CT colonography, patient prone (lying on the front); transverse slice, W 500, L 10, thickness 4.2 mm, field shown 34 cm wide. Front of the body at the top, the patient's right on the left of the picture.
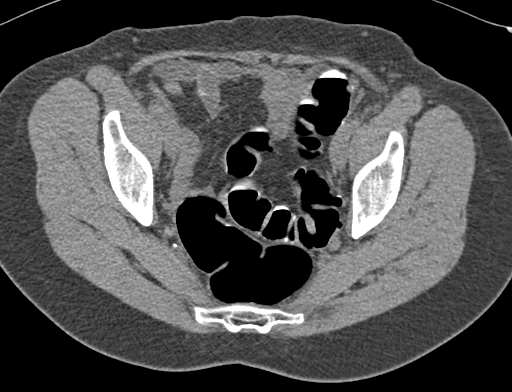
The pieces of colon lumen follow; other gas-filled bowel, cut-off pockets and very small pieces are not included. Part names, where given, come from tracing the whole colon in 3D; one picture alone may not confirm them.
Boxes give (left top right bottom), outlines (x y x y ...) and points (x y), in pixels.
Height: about 11 cm below the top of the iliac crests. 8 separate pieces of colon lumen.
1. Sigmoid colon near the rectum, across the midline: outline (196 198 216 202 222 212 213 211 214 223 233 228 256 244 258 260 264 260 269 249 275 247 302 252 309 262 304 279 271 302 221 298 213 289 212 278 224 271 232 258 227 257 210 270 203 269 179 231 178 210 186 201); 2.9 cm wide; gas only.
2. Sigmoid colon, near the midline: (228 146 254 175); 1.6 cm wide; filled with gas.
3. Sigmoid colon, near the midline: (229 192 269 229); 1.6 cm wide; gas only.
4. Sigmoid colon, near the midline: (244 129 266 147); 0.9 cm wide; gas-filled, no fluid.
5. Sigmoid colon, near the midline: (264 211 289 237); 1.1 cm wide; gas, with bright residue at its wall.
6. Sigmoid colon, on the patient's left: outline (331 210 336 213 336 220 333 229 325 243 323 245 307 245 304 243 301 239 299 220 302 221 307 235 313 238 317 235 318 229 316 219 313 216 312 211 328 212); 1.3 cm wide; gas only.
7. Sigmoid colon, on the patient's left: outline (328 72 337 72 344 76 343 91 347 98 347 104 335 129 326 134 320 132 316 123 300 112 304 101 309 101 314 108 320 106 321 99 314 94 313 88 320 76); 1.8 cm wide; 10% of it is fluid, tagged (770 HU), up to 5 mm deep, fluid at (320 72 344 79).
8. Sigmoid colon, on the patient's left: outline (308 178 320 180 325 186 325 192 332 199 339 199 340 203 338 204 334 202 325 202 318 200 307 201 305 198 304 191 305 182); 1.4 cm wide; filled with gas.